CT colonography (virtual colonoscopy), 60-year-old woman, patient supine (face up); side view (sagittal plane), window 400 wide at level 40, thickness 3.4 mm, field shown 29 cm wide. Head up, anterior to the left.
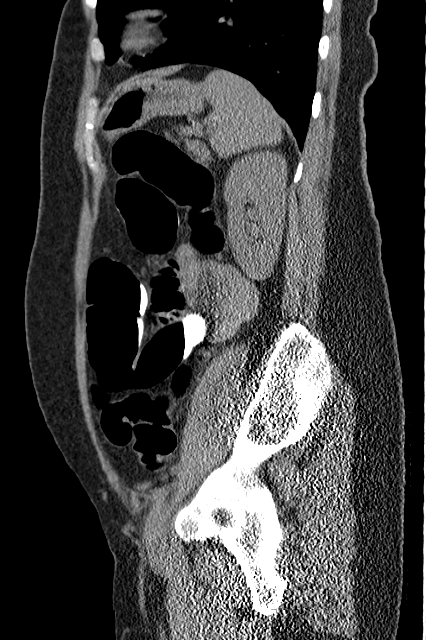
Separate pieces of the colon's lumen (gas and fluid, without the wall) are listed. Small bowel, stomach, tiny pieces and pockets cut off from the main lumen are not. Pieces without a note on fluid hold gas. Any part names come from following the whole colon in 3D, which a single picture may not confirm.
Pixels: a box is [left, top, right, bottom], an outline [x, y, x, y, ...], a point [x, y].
The plane lies 7 cm left of the midline. Colon lumen: 6 pieces.
Transverse colon at outline [100, 261, 126, 268, 145, 293, 143, 312, 134, 316, 141, 323, 141, 336, 130, 362, 133, 374, 144, 349, 161, 332, 183, 327, 184, 322, 202, 324, 200, 339, 152, 385, 107, 387, 92, 364, 87, 312, 101, 304, 89, 301, 88, 284, 92, 267]: 3.4 cm wide, 10% of it is fluid, tagged (1310 HU), up to 15 mm deep, fluid at [138, 286, 146, 314], [135, 319, 141, 334] and [181, 322, 203, 356]. Descending colon running into the left colic (splenic) flexure at outline [137, 132, 168, 142, 208, 173, 211, 193, 201, 206, 179, 202, 138, 168, 125, 172, 117, 168, 114, 146, 126, 135]: 2.7 cm wide. Transverse colon near the left colic (splenic) flexure at [117, 179, 176, 251]: 3.2 cm wide. Sigmoid colon at [135, 425, 175, 455]: 1.8 cm wide. Sigmoid-descending junction at [145, 406, 164, 422]: 0.8 cm wide. Descending colon at [194, 216, 222, 250]: 1.4 cm wide.